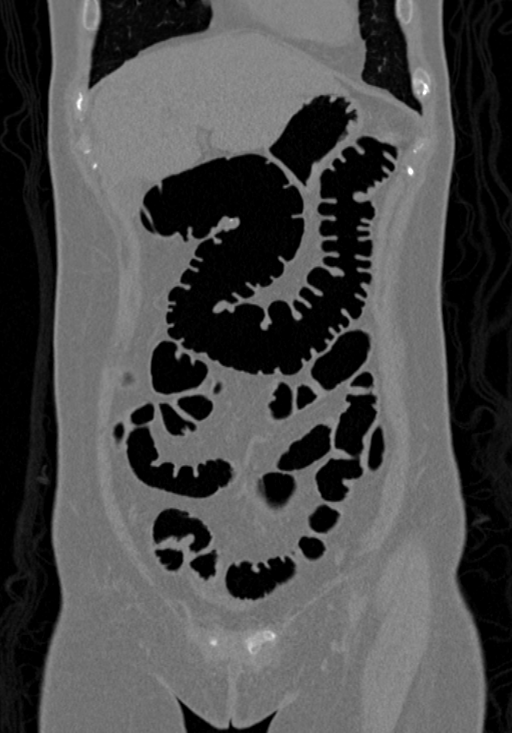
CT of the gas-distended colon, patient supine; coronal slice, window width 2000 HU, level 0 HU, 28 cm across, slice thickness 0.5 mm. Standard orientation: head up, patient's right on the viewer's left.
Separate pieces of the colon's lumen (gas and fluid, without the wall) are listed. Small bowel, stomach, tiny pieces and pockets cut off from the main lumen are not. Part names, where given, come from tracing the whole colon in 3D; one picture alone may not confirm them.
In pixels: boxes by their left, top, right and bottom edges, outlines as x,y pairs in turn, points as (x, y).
One piece of colon lumen.
Transverse colon running into the right colic (hepatic) flexure, across the midline, at outline (362,138,393,146,395,157,382,150,393,169,381,164,387,176,351,195,373,208,371,218,359,218,367,226,355,227,368,233,356,239,370,240,371,246,369,255,353,255,369,262,355,268,370,277,359,282,365,296,353,294,363,303,360,314,353,318,342,306,347,325,339,322,338,331,329,325,332,337,323,339,324,349,311,346,310,357,301,357,292,374,278,365,272,372,223,365,205,350,185,347,184,337,170,336,175,323,167,321,167,313,177,303,169,294,175,287,191,289,181,278,187,269,199,271,190,264,204,259,196,250,210,238,221,244,216,234,235,230,241,221,224,214,204,236,194,236,192,226,186,227,185,240,178,230,162,235,144,204,147,193,155,186,161,193,165,178,218,158,258,155,282,171,287,180,282,188,295,187,302,200,301,213,290,215,303,222,293,257,277,256,282,271,270,274,270,283,245,281,252,295,234,290,230,295,236,300,219,299,211,309,217,315,253,304,262,309,259,327,267,331,274,301,286,303,297,322,303,315,294,301,312,308,300,295,302,288,324,295,308,281,313,269,345,276,342,268,324,262,340,253,322,246,338,239,322,235,322,221,337,218,320,213,319,205,338,200,321,197,321,177,336,170,335,159,347,160,344,149,363,155): 3.3 cm wide, gas-filled, no fluid.